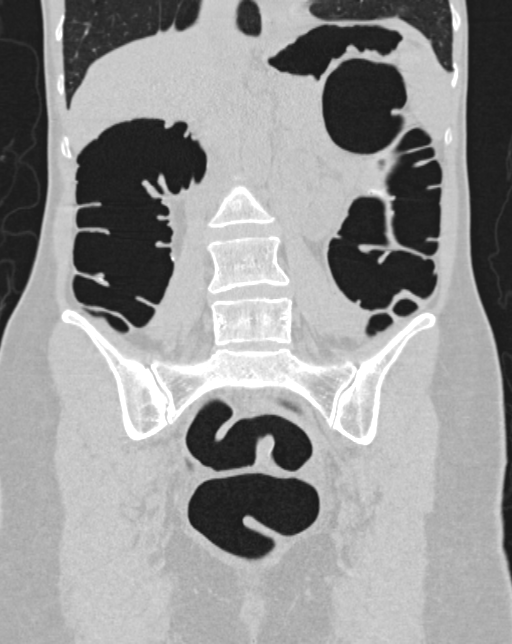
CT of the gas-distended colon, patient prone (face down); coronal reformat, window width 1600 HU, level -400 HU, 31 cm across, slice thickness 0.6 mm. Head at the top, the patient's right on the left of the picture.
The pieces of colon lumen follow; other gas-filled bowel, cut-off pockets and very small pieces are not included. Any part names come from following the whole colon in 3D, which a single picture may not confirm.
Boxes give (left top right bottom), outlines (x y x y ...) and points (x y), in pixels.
10 separate pieces of colon lumen.
1. Stretch from the right colic (hepatic) flexure to the cecum-ascending junction, on the patient's right: outline (137 119 163 120 164 129 184 122 182 136 189 135 205 156 200 180 191 176 177 193 161 171 156 183 162 193 146 178 140 182 167 207 167 215 155 218 167 221 170 240 156 240 154 247 170 249 172 270 159 302 134 296 153 309 139 327 117 310 80 302 73 287 76 276 110 285 103 272 82 272 74 263 77 234 111 233 106 226 78 226 79 209 102 205 77 201 78 156 105 130); 3.8 cm wide; gas only.
2. Cecum near the ascending colon, on the patient's right: (90 311 127 330); 0.6 cm wide; filled with gas.
3. Sigmoid colon, across the midline: outline (214 401 231 411 214 433 214 442 220 442 240 420 274 415 304 433 311 447 309 456 296 469 285 469 273 456 275 438 266 432 256 437 252 464 227 469 206 466 190 451 187 435 199 411); 2.1 cm wide; no fluid.
4. Rectum near the sigmoid colon, across the midline: (189 473 318 558); 3.2 cm wide; no fluid.
5. Descending colon running into the splenic flexure, on the patient's left: (323 59 405 153); 4.1 cm wide; no fluid.
6. Descending colon, on the patient's left: outline (360 197 373 197 381 202 386 242 358 243 358 250 365 254 382 251 376 259 378 264 393 251 413 254 424 261 430 259 435 283 428 295 421 297 403 287 385 307 366 308 360 298 352 300 339 287 329 263 330 243 342 238 338 233 353 202); 2.6 cm wide; gas only.
7. Sigmoid-descending junction, on the patient's left: (367 314 391 334); 0.9 cm wide; filled with gas.
8. Transverse colon, on the patient's left: (388 147 440 255); 2.7 cm wide; gas only.
9. Sigmoid-descending junction, on the patient's left: (394 299 416 315); 0.8 cm wide; no fluid.
10. Transverse colon near the splenic flexure, on the patient's left: outline (413 129 422 130 423 133 429 137 429 143 427 143 426 145 414 146 413 148 408 148 407 150 397 150 397 147 400 145 402 139 404 138 407 132); 1.1 cm wide; no fluid.